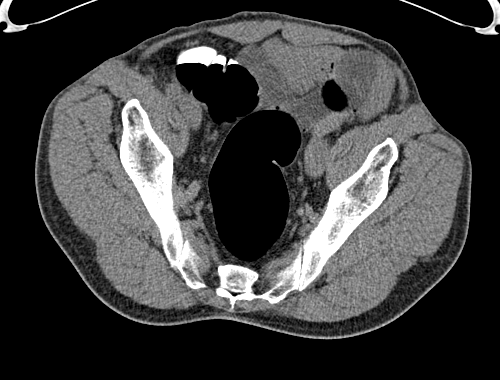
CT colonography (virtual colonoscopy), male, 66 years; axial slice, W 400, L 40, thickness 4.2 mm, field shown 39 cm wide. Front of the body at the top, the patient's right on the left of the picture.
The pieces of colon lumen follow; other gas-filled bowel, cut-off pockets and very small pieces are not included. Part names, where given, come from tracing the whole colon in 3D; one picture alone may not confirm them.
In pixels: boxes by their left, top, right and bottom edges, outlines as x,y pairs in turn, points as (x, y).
The fluid lies against the front wall of the bowel, so the patient is prone.
The slice lies about 10 cm below the iliac crests. 2 separate pieces of colon lumen.
1. Colonic loop, on the patient's right: outline (200,47,209,48,223,57,223,64,220,65,222,76,228,70,226,61,231,60,252,78,256,92,255,102,250,109,236,113,231,118,214,114,210,105,194,93,197,82,190,88,184,83,178,73,178,60,184,52); 3.2 cm wide; 20% of it is fluid, tagged bright, near 810 HU, up to 16 mm deep, fluid at (l=178, t=47, r=223, b=67) and (l=226, t=60, r=236, b=66).
2. Colonic loop, across the midline: (l=210, t=111, r=298, b=257); 5.8 cm wide; no fluid.